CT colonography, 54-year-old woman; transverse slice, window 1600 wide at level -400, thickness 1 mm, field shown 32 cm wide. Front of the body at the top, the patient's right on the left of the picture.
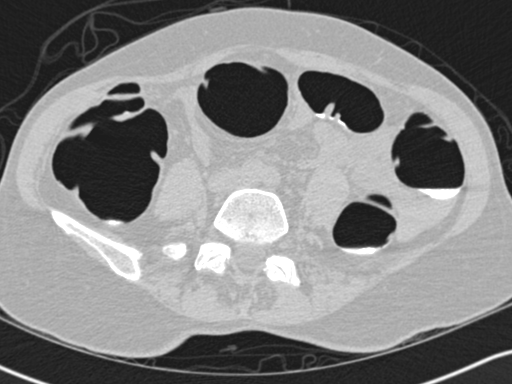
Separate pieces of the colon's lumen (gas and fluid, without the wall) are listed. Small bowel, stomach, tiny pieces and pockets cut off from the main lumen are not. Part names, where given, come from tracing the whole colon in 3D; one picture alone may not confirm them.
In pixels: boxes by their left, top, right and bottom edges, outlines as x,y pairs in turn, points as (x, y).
Position: supine, as the fluid layers on the back side.
Level: about 1 cm below the iliac crests. The open lumen of the colon shows in 6 places.
1. Loop of colon, on the patient's right: (l=53, t=98, r=166, b=221); 4.8 cm wide; filled with gas.
2. Loop of colon, on the patient's right: (l=109, t=83, r=138, b=93); 0.6 cm wide; gas-filled, no fluid.
3. Loop of colon, near the midline: (l=198, t=63, r=286, b=136); 4.2 cm wide; no fluid.
4. Loop of colon, on the patient's left: outline (310,71,340,76,368,89,382,111,380,123,369,131,355,131,341,119,338,111,332,115,334,101,323,108,324,117,317,116,304,98,298,83,301,75); 2.4 cm wide; a trace of fluid.
5. Loop of colon, on the patient's left: (l=333, t=203, r=395, b=253); 3.1 cm wide; 10% of it is fluid, contrast-tagged, about 460 HU, up to 6 mm deep, fluid at (l=340, t=245, r=379, b=253).
6. Loop of colon, on the patient's left: (l=392, t=113, r=463, b=198); 3.5 cm wide; 10% of it is fluid, contrast-tagged, about 850 HU, up to 8 mm deep, fluid at (l=413, t=186, r=458, b=198).